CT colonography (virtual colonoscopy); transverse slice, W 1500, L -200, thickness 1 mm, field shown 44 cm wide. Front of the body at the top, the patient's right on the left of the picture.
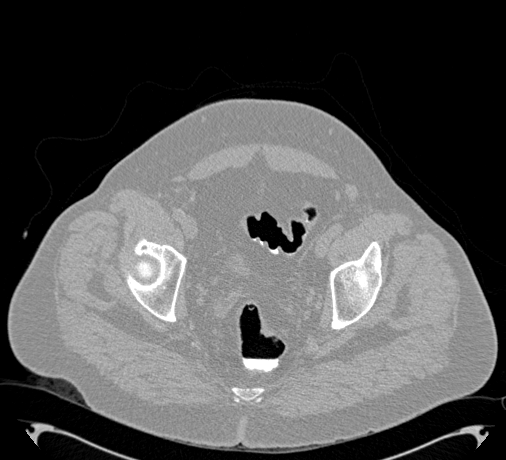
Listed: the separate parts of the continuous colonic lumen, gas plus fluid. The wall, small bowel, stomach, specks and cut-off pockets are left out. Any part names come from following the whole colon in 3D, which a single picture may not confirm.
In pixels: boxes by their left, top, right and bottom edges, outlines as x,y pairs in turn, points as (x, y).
Patient supine: fluid settles along the back wall.
Level: about 13 cm below the top of the iliac crests. 2 separate pieces of colon lumen.
Rectum, near the midline, at outline (246,306,250,311,256,308,259,320,258,333,264,338,270,338,274,344,280,341,284,346,277,356,276,365,267,371,248,368,243,362,242,345,244,341,242,338,241,316): 2.8 cm wide, fluid fills about 25%, tagged bright, near 960 HU, up to 14 mm deep, fluid at (l=243, t=356, r=277, b=371). Sigmoid colon, near the midline, at outline (264,212,275,220,275,225,280,228,281,233,289,242,294,240,292,222,301,224,304,232,300,236,300,244,293,251,285,251,280,245,271,248,267,240,262,240,257,235,254,237,250,235,248,218,253,217,259,221): 1.8 cm wide, gas, with bright residue at its wall.